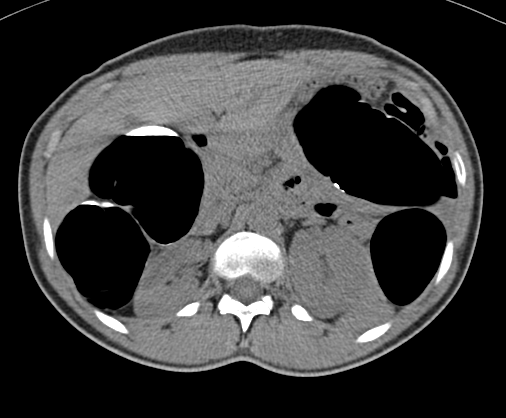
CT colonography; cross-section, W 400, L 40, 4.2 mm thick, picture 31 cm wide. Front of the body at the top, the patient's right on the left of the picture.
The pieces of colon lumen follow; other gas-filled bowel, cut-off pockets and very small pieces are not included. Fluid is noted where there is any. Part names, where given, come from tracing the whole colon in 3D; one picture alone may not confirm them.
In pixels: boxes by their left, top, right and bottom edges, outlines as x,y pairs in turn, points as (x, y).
Position: prone (lying on the front), as the fluid layers on the anterior side.
The slice lies about 13 cm above the iliac crests. 4 separate pieces of colon lumen.
| Part | Side | Place | Width | Content |
| --- | --- | --- | --- | --- |
| colon | on the patient's right | (l=57, t=202, r=145, b=294) | 3.7 cm | almost all gas |
| colon | on the patient's right | outline (146,127,175,133,180,141,177,152,190,152,200,168,196,212,187,229,167,242,154,238,137,217,147,211,143,206,131,201,120,203,114,198,119,186,116,174,107,196,97,193,92,183,92,173,101,156,126,134) | 4.1 cm | 5% of it is fluid, tagged (1330 HU), up to 7 mm deep, fluid at (l=126, t=127, r=176, b=137) |
| colon | on the patient's left | (l=298, t=89, r=440, b=202) | 4.9 cm | gas |
| colon | on the patient's left | (l=372, t=210, r=444, b=303) | 4.1 cm | gas |